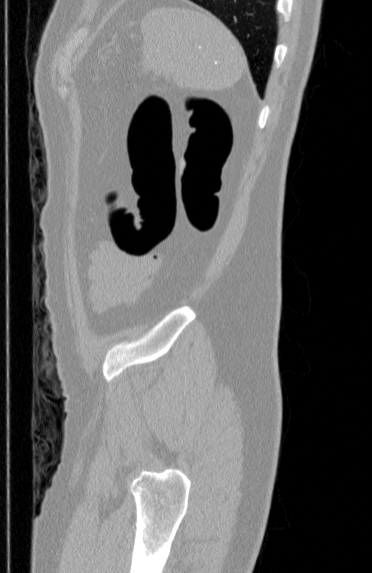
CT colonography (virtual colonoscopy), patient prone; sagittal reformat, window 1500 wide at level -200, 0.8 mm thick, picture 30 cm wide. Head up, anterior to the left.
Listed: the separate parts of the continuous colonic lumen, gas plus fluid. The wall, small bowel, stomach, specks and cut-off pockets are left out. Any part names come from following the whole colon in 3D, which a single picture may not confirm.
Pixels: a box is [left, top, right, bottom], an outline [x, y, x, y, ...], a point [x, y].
The plane lies 12 cm left of the midline. 2 separate pieces of colon lumen.
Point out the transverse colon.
Outline [154, 96, 166, 103, 170, 114, 175, 213, 170, 232, 138, 255, 118, 246, 110, 218, 112, 213, 124, 210, 125, 215, 132, 216, 134, 229, 142, 228, 140, 196, 132, 183, 128, 133, 139, 106], 3.5 cm wide, filled with gas.
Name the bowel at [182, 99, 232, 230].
Descending colon running into the left colic (splenic) flexure, 3.3 cm wide, gas-filled, no fluid.